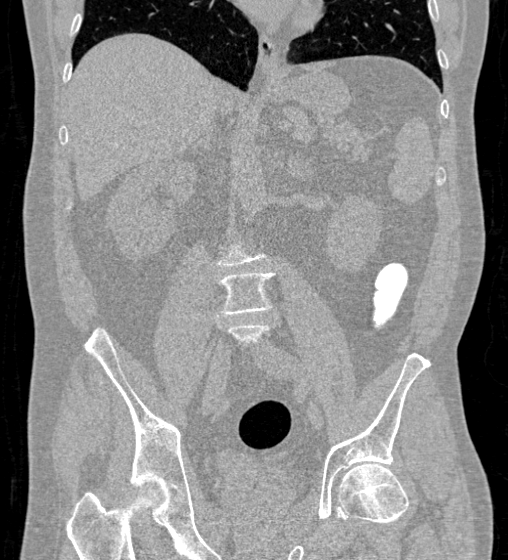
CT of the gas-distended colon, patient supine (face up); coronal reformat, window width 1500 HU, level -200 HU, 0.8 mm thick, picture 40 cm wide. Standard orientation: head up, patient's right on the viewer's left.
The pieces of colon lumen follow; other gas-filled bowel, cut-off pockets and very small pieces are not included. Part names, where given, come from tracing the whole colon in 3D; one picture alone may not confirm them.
In pixels: boxes by their left, top, right and bottom edges, outlines as x,y pairs in turn, points as (x, y).
2 separate pieces of colon lumen.
1. Rectum near the sigmoid colon, near the midline: (l=239, t=401, r=290, b=448); 3.4 cm wide; no fluid.
2. Descending colon, on the patient's left: (l=374, t=263, r=407, b=327); 2.3 cm wide; fluid-filled, almost no gas, tagged bright, near 1100 HU.